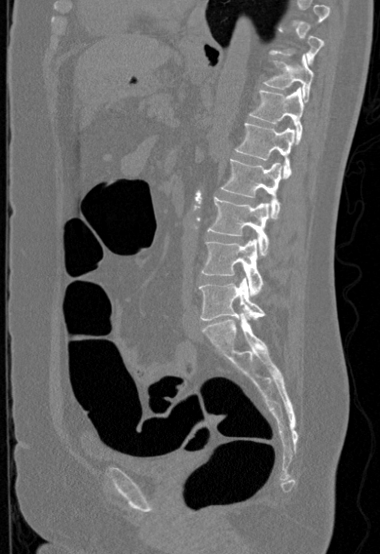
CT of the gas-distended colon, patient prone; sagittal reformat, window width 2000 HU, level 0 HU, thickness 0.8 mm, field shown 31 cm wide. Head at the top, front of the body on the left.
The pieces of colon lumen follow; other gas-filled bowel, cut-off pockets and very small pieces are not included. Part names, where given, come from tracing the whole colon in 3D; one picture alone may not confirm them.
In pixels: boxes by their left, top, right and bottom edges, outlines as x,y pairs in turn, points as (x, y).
The plane lies 2 cm left of the midline. The open lumen of the colon shows in 6 places.
Sigmoid colon at (l=63, t=281, r=110, b=335): 3.8 cm wide, no fluid. Sigmoid colon at (l=64, t=218, r=102, b=276): 2.9 cm wide, no fluid. Sigmoid colon at outline (89,339,110,341,117,349,137,392,141,409,135,426,137,433,142,431,145,420,167,418,178,404,193,395,197,397,203,417,193,424,177,448,164,454,135,455,114,449,101,439,90,412,75,396,70,378,69,343): 4.7 cm wide, no fluid. Transverse colon at (l=81, t=179, r=155, b=255): 5.0 cm wide, gas only. Rectum at (l=184, t=441, r=273, b=509): 4.7 cm wide, gas-filled, no fluid. Rectum near the sigmoid colon at outline (215,377,228,379,239,387,267,422,271,430,270,438,229,436,218,429,219,423,228,415,208,412,201,392,204,383): 2.9 cm wide, filled with gas.